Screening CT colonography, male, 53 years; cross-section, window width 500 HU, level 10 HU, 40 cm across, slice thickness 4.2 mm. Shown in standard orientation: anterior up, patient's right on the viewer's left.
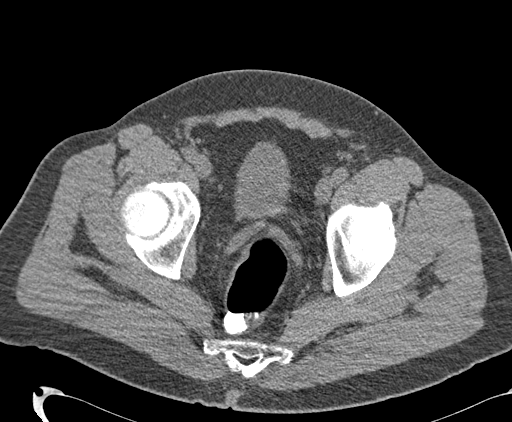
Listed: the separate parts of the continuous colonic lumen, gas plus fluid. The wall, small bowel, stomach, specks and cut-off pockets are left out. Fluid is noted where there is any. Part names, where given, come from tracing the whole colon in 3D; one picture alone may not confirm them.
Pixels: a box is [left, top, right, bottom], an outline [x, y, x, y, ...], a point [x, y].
Position: supine (face up), as the fluid layers on the back side.
Height: about 12 cm below the iliac crests. One piece of colon lumen.
Rectum, near the midline, at outline [263, 242, 270, 242, 279, 250, 284, 260, 283, 272, 269, 301, 257, 309, 255, 306, 247, 309, 243, 315, 243, 329, 237, 334, 231, 334, 228, 332, 230, 291, 240, 267, 250, 258, 253, 248]: 3.3 cm wide, fluid fills about 15%, tagged (980 HU), up to 21 mm deep, fluid at [228, 308, 245, 334].